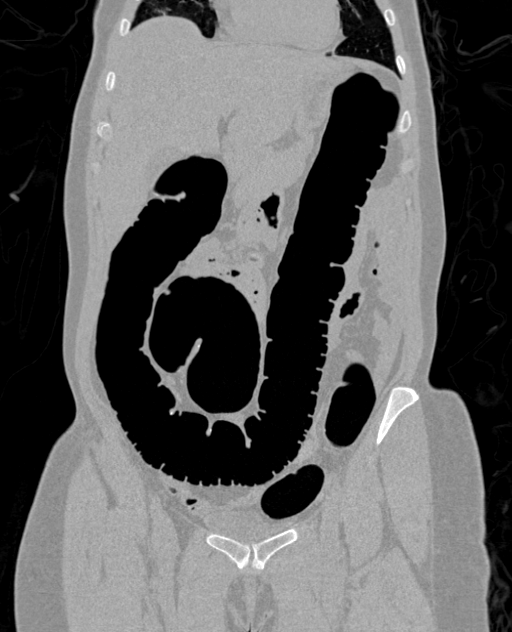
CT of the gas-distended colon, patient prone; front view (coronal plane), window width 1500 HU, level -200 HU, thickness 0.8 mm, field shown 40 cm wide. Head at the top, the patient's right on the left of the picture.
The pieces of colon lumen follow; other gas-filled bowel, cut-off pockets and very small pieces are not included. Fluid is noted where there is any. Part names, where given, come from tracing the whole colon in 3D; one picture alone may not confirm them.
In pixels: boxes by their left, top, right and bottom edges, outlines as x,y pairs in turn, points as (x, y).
4 separate pieces of colon lumen.
Transverse colon near the splenic flexure, across the midline, at outline (359,73,390,92,398,110,386,143,378,145,385,151,383,161,364,179,369,186,362,205,353,206,358,219,350,224,351,251,342,263,328,263,342,268,344,281,336,298,327,299,333,304,328,320,318,320,326,325,320,335,326,350,319,353,322,366,315,367,321,372,317,390,309,391,316,396,312,414,306,415,311,423,296,441,296,455,263,482,242,485,231,478,225,485,219,476,215,485,203,485,187,475,178,479,162,470,164,462,154,467,137,450,98,371,98,321,112,253,151,200,179,203,186,197,183,190,174,195,155,190,167,169,191,157,222,165,226,185,219,217,152,288,138,350,157,373,156,386,174,398,170,416,202,415,206,436,215,422,229,422,249,449,252,439,244,424,267,412,260,408,259,393,269,378,265,353,273,339,267,335,267,315,278,267,321,148,333,93): 4.9 cm wide. Cecum near the ascending colon, on the patient's right, at (l=149, t=277, r=259, b=412): 5.2 cm wide. Sigmoid colon, on the patient's left, at outline (309,465,318,467,323,475,321,486,314,498,304,508,287,516,272,517,265,512,261,504,265,492,277,481,289,474,296,474,299,469): 2.9 cm wide. Sigmoid colon near the descending colon, on the patient's left, at (l=326, t=364, r=375, b=445): 3.1 cm wide.